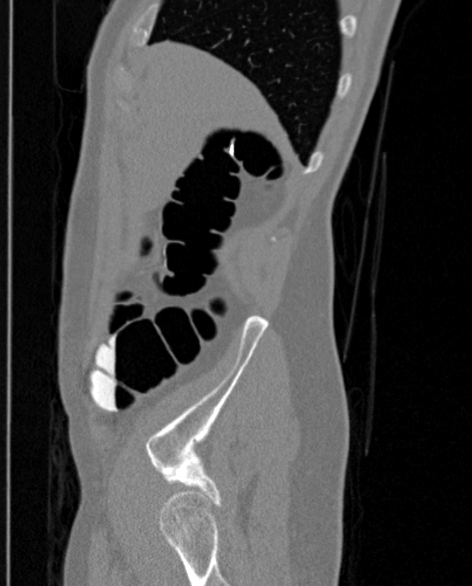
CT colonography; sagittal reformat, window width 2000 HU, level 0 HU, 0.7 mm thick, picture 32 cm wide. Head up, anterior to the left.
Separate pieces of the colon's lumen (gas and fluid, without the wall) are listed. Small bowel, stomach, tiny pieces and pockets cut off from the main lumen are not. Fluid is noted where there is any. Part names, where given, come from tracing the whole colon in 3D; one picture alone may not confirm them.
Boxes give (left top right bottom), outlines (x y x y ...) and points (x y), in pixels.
Patient prone (face down): fluid settles along the front wall.
The plane lies 13 cm right of the midline. The open lumen of the colon shows in 4 places.
1. Cecum near the ascending colon: outline (143 319 152 324 175 364 174 372 143 392 114 378 115 385 130 394 132 400 124 407 105 410 95 403 91 394 92 377 110 376 96 363 97 351 100 347 108 347 111 339 128 325); 3.9 cm wide; fluid fills about 30%, tagged (890 HU), up to 18 mm deep, fluid at (91 337 117 410).
2. Ascending colon near the cecum: outline (166 308 181 309 187 316 198 340 199 349 189 362 180 362 175 356 155 321 157 313); 2.0 cm wide.
3. Transverse colon running into the hepatic flexure: outline (222 130 261 136 278 154 281 172 267 177 275 165 258 176 247 171 235 156 236 138 229 139 222 150 238 166 228 173 239 187 235 198 222 198 234 206 228 226 208 230 220 236 209 250 215 266 201 274 204 282 197 290 170 294 163 288 165 277 175 275 168 268 167 247 186 243 163 233 163 211 169 202 184 204 172 196 180 190 177 180 196 159 204 159 208 138); 3.1 cm wide; gas-filled; some tagged residue lies along the wall.
4. Ascending colon: (192 310 215 338); 1.2 cm wide.